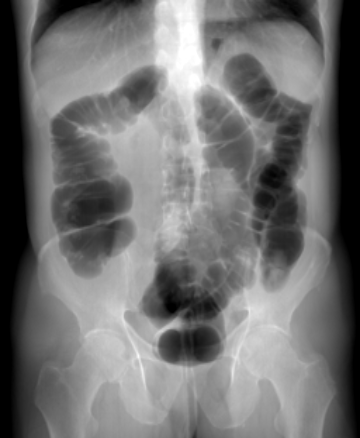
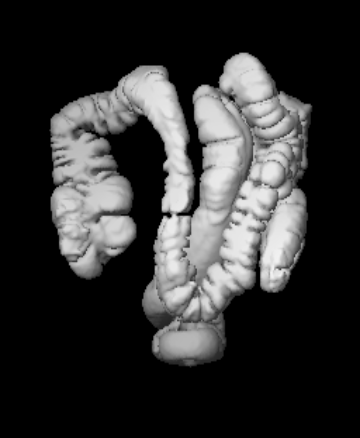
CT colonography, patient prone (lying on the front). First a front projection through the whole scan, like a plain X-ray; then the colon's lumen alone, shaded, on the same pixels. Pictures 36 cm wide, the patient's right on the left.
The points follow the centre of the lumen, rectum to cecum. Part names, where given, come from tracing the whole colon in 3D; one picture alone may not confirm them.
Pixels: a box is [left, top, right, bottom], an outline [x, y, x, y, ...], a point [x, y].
Rectum: [185, 357], [186, 321], [167, 302], [166, 293].
Rectosigmoid region: [166, 293], [192, 273], [209, 242].
Sigmoid colon: [209, 242], [221, 206], [231, 167], [228, 130], [209, 113], [230, 124], [249, 159], [274, 189], [289, 215], [281, 244], [273, 277], [276, 279].
Junction of the sigmoid and descending colon: [276, 279], [282, 254], [274, 238], [273, 222].
Descending colon: [273, 222], [278, 186], [293, 154], [297, 115], [262, 103], [251, 91].
Splenic flexure: [251, 91], [241, 74], [257, 102].
Transverse colon: [257, 102], [277, 130], [277, 160], [264, 190], [249, 226], [243, 263], [220, 294], [188, 307], [172, 274], [172, 236], [178, 198], [176, 161], [172, 124], [151, 94], [138, 89], [120, 107].
Right colic (hepatic) flexure: [120, 107], [82, 114], [65, 135].
Ascending colon: [65, 135], [83, 167], [97, 201].
Upper cecum or lowest ascending colon: [97, 201], [79, 226].
Cecum: [79, 226], [111, 238].
The colon measures 179 cm along its middle. Gas 2,220 mL, fluid 60 mL. Most fluid lies in the sigmoid colon (20 mL). Widest in the sigmoid colon, 4.1 cm. Above the top of the iliac crests, the splenic flexure rises 15 cm and the hepatic flexure 11 cm. The transverse colon dips 9 cm below the top of the iliac crests. A sigmoid loop reaches 12 cm above the top of the iliac crests.